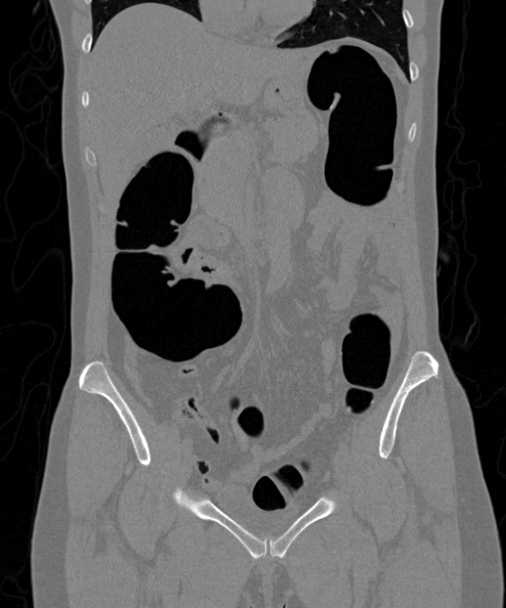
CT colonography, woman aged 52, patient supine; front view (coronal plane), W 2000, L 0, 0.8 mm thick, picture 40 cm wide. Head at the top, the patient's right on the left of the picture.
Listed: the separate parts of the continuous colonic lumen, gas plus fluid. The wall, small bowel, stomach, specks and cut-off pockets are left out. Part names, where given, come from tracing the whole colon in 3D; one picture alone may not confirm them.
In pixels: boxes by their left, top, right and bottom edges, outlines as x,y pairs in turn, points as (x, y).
The open lumen of the colon shows in 8 places.
| Part | Side | Place | Width | Content |
| --- | --- | --- | --- | --- |
| ascending colon | on the patient's right | (l=112, t=253, r=241, b=360) | 5.7 cm | filled with gas |
| ascending colon near the right colic (hepatic) flexure | on the patient's right | (l=116, t=153, r=192, b=249) | 4.5 cm | no fluid |
| sigmoid colon | near the midline | (l=238, t=407, r=262, b=435) | 1.7 cm | gas only |
| sigmoid colon | near the midline | (l=253, t=476, r=284, b=509) | 2.0 cm | no fluid |
| sigmoid colon | on the patient's left | outline (285,466,293,467,300,475,302,482,298,487,295,488,277,475,279,474,279,470) | 1.3 cm | gas-filled, no fluid |
| descending colon running into the splenic flexure | on the patient's left | (l=308, t=46, r=395, b=205) | 5.1 cm | no fluid |
| junction of the sigmoid and descending colon | on the patient's left | (l=342, t=314, r=389, b=387) | 3.7 cm | gas-filled, no fluid |
| sigmoid colon near the descending colon | on the patient's left | (l=347, t=389, r=371, b=411) | 1.6 cm | no fluid |